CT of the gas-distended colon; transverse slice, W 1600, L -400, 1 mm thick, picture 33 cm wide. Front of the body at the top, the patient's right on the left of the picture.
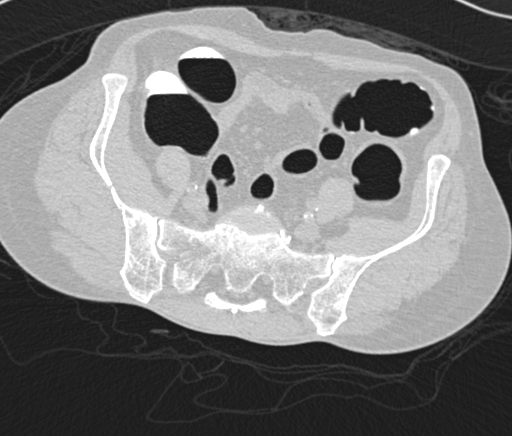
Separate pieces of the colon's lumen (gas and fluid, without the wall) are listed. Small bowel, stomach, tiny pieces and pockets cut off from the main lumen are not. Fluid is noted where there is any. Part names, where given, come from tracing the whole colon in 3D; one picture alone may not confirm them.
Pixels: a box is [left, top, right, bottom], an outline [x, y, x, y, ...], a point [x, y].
Patient prone (lying on the front): fluid settles along the anterior wall.
Level: about 4 cm below the iliac crests. Colon lumen: 6 pieces.
1. Cecum, on the patient's right: [145, 71, 217, 154]; 3.5 cm wide; 20% of it is fluid, contrast-tagged, about 1230 HU, up to 17 mm deep, fluid at [149, 71, 185, 97].
2. Transverse colon, on the patient's right: [179, 47, 234, 101]; 2.8 cm wide; about 15% fluid, tagged bright, near 1150 HU, up to 9 mm deep, fluid at [180, 47, 223, 60].
3. Sigmoid colon, near the midline: [251, 175, 272, 197]; 1.2 cm wide.
4. Sigmoid colon, on the patient's left: [283, 150, 316, 172]; 1.4 cm wide.
5. Transverse colon, on the patient's left: [334, 80, 431, 136]; 3.4 cm wide; gas-filled; some tagged residue lies along the wall.
6. Sigmoid-descending junction, on the patient's left: [352, 145, 400, 199]; 2.8 cm wide.